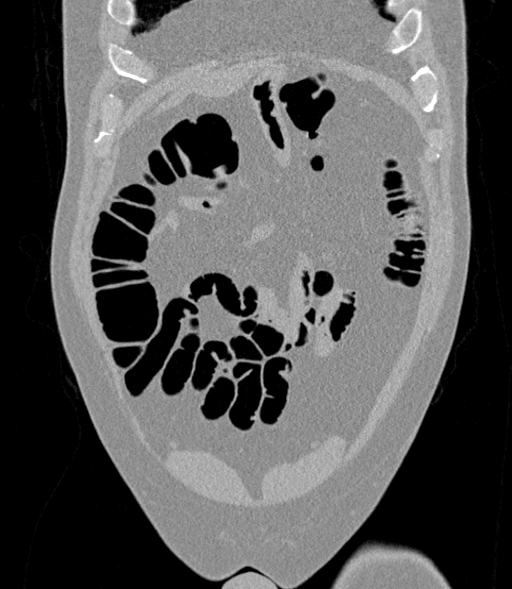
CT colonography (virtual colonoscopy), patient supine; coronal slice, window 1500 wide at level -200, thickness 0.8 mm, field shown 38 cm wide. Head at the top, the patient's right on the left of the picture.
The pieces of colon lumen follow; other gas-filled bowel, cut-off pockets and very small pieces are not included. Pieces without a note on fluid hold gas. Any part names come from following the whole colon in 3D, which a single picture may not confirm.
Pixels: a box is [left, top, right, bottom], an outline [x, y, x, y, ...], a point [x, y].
15 separate pieces of colon lumen.
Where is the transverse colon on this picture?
Near the midline, outline [306, 79, 313, 81, 318, 86, 310, 94, 313, 100, 317, 99, 323, 90, 330, 91, 334, 98, 332, 105, 321, 117, 314, 130, 317, 134, 312, 138, 307, 130, 296, 126, 287, 111, 287, 101, 280, 98, 283, 86], 2.3 cm wide; on the patient's left, [311, 156, 322, 169], 0.9 cm wide; on the patient's left, [314, 271, 332, 295], 1.3 cm wide.
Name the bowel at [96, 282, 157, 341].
Cecum, 4.1 cm wide.
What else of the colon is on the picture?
Upper cecum or lowest ascending colon, on the patient's right, [91, 259, 123, 270], 0.7 cm wide.
Upper cecum or lowest ascending colon, on the patient's right, outline [102, 212, 145, 237, 147, 247, 141, 261, 94, 254, 93, 239], 2.8 cm wide.
Cecum near the ascending colon, on the patient's right, outline [120, 270, 141, 270, 145, 272, 146, 275, 143, 278, 130, 279, 95, 286, 93, 281, 93, 276, 95, 274], 1.0 cm wide.
Ascending colon near the cecum, on the patient's right, outline [115, 202, 149, 209, 153, 213, 154, 219, 148, 233, 137, 228, 132, 222, 124, 217, 113, 212, 111, 210, 111, 207], 1.6 cm wide.
Cecum, on the patient's right, [113, 347, 139, 367], 1.3 cm wide.
Ascending colon near the right colic (hepatic) flexure, on the patient's right, [119, 185, 154, 204], 1.3 cm wide.
Right colic (hepatic) flexure, on the patient's right, outline [153, 151, 159, 152, 163, 160, 174, 175, 175, 179, 172, 182, 165, 184, 155, 177, 150, 168, 149, 163, 149, 156], 1.2 cm wide.
Right colic (hepatic) flexure, on the patient's right, [162, 114, 237, 177], 3.5 cm wide.
Descending colon, on the patient's left, [384, 171, 401, 189], 1.2 cm wide.
Descending colon, on the patient's left, outline [396, 240, 421, 240, 423, 242, 423, 249, 414, 247, 411, 250, 413, 252, 421, 253, 412, 253, 410, 255, 413, 259, 423, 258, 423, 262, 419, 266, 420, 270, 409, 268, 401, 270, 402, 272, 419, 274, 417, 283, 414, 285, 406, 284, 399, 275, 397, 276, 397, 279, 392, 279, 384, 272, 386, 268, 395, 271, 401, 270, 398, 266, 390, 263, 391, 253, 399, 256, 405, 255, 402, 251, 397, 250], 1.1 cm wide.
Descending colon, on the patient's left, [388, 200, 409, 214], 0.9 cm wide.